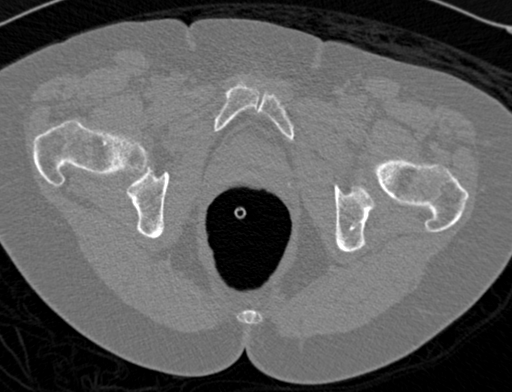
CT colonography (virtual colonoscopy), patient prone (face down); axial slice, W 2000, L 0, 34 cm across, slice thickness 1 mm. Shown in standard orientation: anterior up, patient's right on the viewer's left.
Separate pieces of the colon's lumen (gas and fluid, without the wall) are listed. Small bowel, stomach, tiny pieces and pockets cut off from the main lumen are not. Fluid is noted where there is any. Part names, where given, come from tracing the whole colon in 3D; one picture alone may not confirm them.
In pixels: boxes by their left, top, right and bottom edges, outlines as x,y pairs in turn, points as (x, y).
The slice lies about 16 cm below the top of the iliac crests. The open lumen of the colon shows in one place.
Rectum, near the midline, at (l=206, t=188, r=290, b=289): 5.3 cm wide.